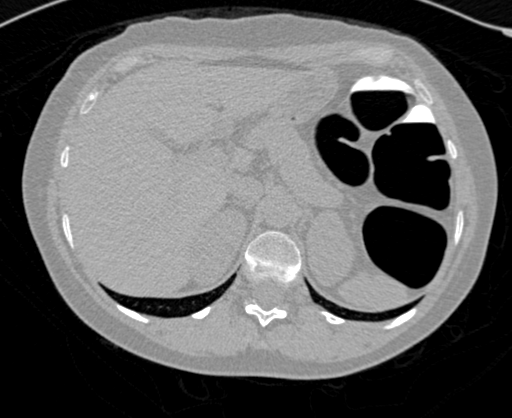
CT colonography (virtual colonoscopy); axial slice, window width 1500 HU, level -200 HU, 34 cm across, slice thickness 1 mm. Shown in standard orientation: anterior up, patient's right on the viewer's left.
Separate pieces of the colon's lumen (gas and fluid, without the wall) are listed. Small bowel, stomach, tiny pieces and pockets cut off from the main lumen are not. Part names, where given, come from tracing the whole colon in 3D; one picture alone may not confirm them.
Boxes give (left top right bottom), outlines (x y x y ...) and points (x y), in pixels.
Position: prone, as the fluid layers on the anterior side.
Level: about 15 cm above the iliac crests. The open lumen of the colon shows in 4 places.
1. Colonic loop, on the patient's left: outline (335 114 357 128 356 140 344 136 339 136 336 140 360 151 365 156 368 171 360 184 352 185 341 180 323 159 317 146 316 134 320 121); 2.2 cm wide; gas only.
2. Colonic loop, on the patient's left: (351 76 412 129); 3.3 cm wide; 30% of it is fluid, tagged bright, near 740 HU, up to 13 mm deep, fluid at (352 76 412 94).
3. Colonic loop, on the patient's left: (363 206 446 287); 4.4 cm wide; gas only.
4. Colonic loop, on the patient's left: (372 105 449 209); 3.5 cm wide; about 10% fluid, tagged (820 HU), up to 13 mm deep, fluid at (402 105 434 124).